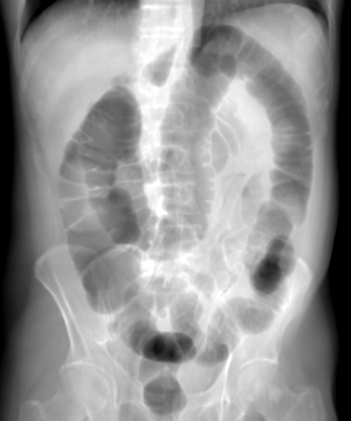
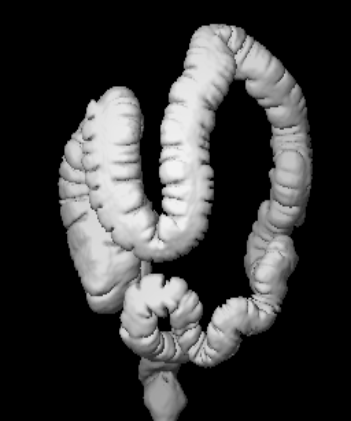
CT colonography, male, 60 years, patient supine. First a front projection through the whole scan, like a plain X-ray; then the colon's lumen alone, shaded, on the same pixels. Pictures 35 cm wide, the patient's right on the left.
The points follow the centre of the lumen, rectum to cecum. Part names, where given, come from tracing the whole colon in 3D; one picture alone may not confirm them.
Boxes give (left top right bottom), outlines (x y x y ...) and points (x y), in pixels.
Rectum: (157 410) to (162 384) to (155 356) to (159 349).
Rectosigmoid region: (159 349) to (182 350) to (157 348).
Sigmoid colon: (157 348) to (142 338) to (140 305) to (175 296) to (182 324) to (197 347) to (222 344) to (241 317) to (264 308) to (273 273) to (283 254).
Junction of the sigmoid and descending colon: (283 254) to (269 280) to (265 265) to (268 246).
Descending colon: (268 246) to (279 218) to (288 186) to (293 150) to (289 113) to (271 84) to (246 58).
Left colic (splenic) flexure: (246 58) to (215 41) to (208 63).
Transverse colon: (208 63) to (194 97) to (184 134) to (186 172) to (189 210) to (171 241) to (138 228) to (118 194) to (114 156) to (116 137).
Hepatic flexure: (116 137) to (120 109) to (113 127).
Ascending colon: (113 127) to (89 156) to (86 196) to (102 230) to (103 258).
Upper cecum or lowest ascending colon: (103 258) to (109 288).
Cecum: (109 288) to (129 271) to (134 264).
Centerline length 165 cm. Lumen volume: 1,960 mL gas, 190 mL fluid. The largest share of the fluid, 110 mL, is in the ascending colon. Widest in the ascending colon, 4.8 cm. The splenic flexure is 20 cm and the hepatic flexure 13 cm above the iliac crests.